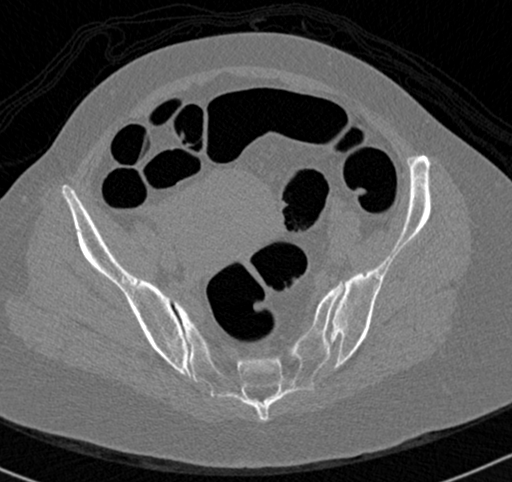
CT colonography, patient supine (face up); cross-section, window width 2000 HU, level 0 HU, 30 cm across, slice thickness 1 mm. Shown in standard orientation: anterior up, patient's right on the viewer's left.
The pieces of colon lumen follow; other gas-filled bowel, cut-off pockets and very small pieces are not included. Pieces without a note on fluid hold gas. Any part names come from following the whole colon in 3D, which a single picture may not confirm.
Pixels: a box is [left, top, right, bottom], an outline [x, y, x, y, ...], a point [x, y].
Height: about 7 cm below the top of the iliac crests. Colon lumen: 5 pieces.
1. Sigmoid colon, near the midline: outline [263, 88, 329, 101, 344, 111, 346, 122, 324, 142, 300, 140, 268, 130, 245, 145, 233, 159, 213, 160, 207, 152, 209, 104, 228, 93]; 3.1 cm wide.
2. Upper rectum or lowest sigmoid colon, near the midline: [207, 264, 272, 339]; 2.8 cm wide.
3. Sigmoid colon, near the midline: [251, 243, 306, 289]; 2.2 cm wide.
4. Sigmoid colon, on the patient's left: [283, 170, 328, 229]; 2.3 cm wide.
5. Sigmoid colon, on the patient's left: [344, 148, 395, 211]; 2.3 cm wide.